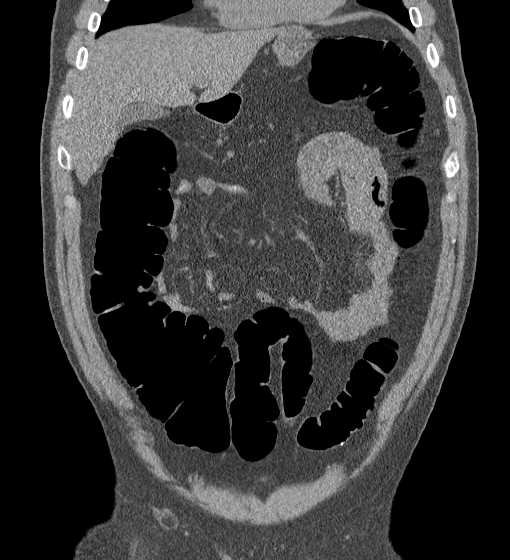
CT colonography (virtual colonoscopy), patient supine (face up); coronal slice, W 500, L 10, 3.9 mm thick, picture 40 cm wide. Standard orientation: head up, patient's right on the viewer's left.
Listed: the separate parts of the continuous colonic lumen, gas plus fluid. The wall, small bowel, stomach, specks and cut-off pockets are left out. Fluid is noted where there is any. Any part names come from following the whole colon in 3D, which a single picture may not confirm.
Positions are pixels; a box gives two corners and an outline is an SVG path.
8 separate pieces of colon lumen.
| Part | Side | Place | Width |
| --- | --- | --- | --- |
| ascending colon near the cecum | on the patient's right | outline M137 131L168 140L174 164L159 168L168 185L155 186L168 192L169 220L144 223L164 235V249L152 253L161 257L160 266L154 274L143 267L151 280L135 291L151 295L148 308L160 302L169 309L160 318L164 330L168 316L178 312L184 328L191 316L205 321L202 341L211 331L220 332L206 363L210 367L227 349L228 443L219 450L173 440L166 425L187 398L163 421L142 401L137 391L144 384H130L118 366L99 317L136 297L94 309L93 277L107 275L95 266L98 235L106 232L103 176L111 159H124L115 154L118 142Z | 5.4 cm |
| sigmoid colon near the rectum | near the midline | outline M272 309L285 314L307 342V375L311 380L306 392L298 397L303 401L300 409L288 416L282 377L288 361L283 353L291 335H281L266 346L267 379L257 385L267 387L275 401L277 415L264 421L274 427L275 436L268 452L250 459L240 453L233 439L231 404L237 397L236 364L241 361L235 334L244 321L258 326L255 316Z | 3.0 cm |
| sigmoid colon near the descending colon | on the patient's left | outline M361 360L382 379L371 395V404L363 411L360 425L351 428L348 435L340 441L324 447L301 443L298 436L307 420L315 419V425L320 429L323 425L322 415L331 412L334 404L339 410H344V404L339 399L342 392L355 399L347 385L352 379L355 365Z | 2.1 cm |
| transverse colon near the left colic (splenic) flexure | on the patient's left | x1=310 y1=73 x2=334 y2=100 | 1.4 cm |
| descending colon running into the left colic (splenic) flexure | on the patient's left | outline M347 38L381 43L379 61L389 43L399 50L397 59L402 54L410 61L405 73L413 70L417 83L406 94L416 93L421 102L415 125L390 131L378 124L377 113L392 106L386 103L374 109L369 99L383 90V83L365 94L370 85L363 81L357 94L347 98L341 96L329 73L315 67L313 57L318 45L334 41L339 45Z | 3.5 cm |
| junction of the sigmoid and descending colon | on the patient's left | outline M374 343H378L396 354V357L387 370H384L380 364L365 357L364 355L367 348Z | 1.4 cm |
| descending colon | on the patient's left | x1=391 y1=178 x2=426 y2=227 | 2.5 cm |
| descending colon | on the patient's left | x1=396 y1=231 x2=420 y2=245 | 1.1 cm |